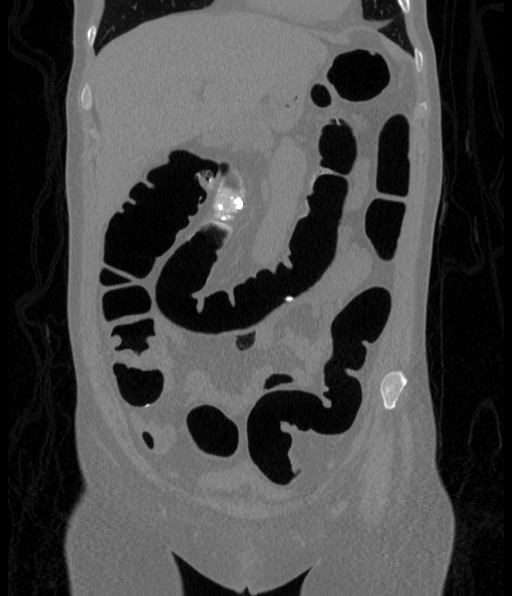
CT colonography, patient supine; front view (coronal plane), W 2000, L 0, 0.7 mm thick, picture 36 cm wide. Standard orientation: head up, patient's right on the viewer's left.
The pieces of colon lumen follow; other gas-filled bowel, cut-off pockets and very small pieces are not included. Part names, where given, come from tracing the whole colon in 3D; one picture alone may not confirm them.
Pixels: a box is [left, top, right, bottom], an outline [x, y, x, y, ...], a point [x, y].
Colon lumen: 12 pieces.
Cecum, on the patient's right, at [100, 270, 128, 284]: 0.9 cm wide, filled with gas. Cecum, on the patient's right, at [103, 287, 150, 320]: 1.9 cm wide, gas-filled, no fluid. Stretch from the hepatic flexure to the cecum-ascending junction, on the patient's right, at outline [175, 151, 209, 160, 217, 170, 214, 175, 210, 168, 194, 173, 193, 178, 205, 192, 204, 199, 200, 201, 203, 196, 198, 197, 196, 212, 187, 215, 187, 224, 174, 234, 171, 245, 154, 257, 144, 277, 137, 277, 105, 262, 109, 223, 115, 214, 125, 211, 125, 202, 137, 203, 130, 196, 137, 184, 155, 188, 148, 179, 149, 173, 167, 165]: 3.9 cm wide, gas-filled, no fluid. Cecum, on the patient's right, at outline [149, 318, 152, 320, 152, 330, 154, 333, 153, 335, 148, 335, 144, 338, 144, 341, 147, 345, 146, 348, 142, 350, 133, 349, 130, 347, 124, 347, 120, 349, 116, 348, 122, 344, 123, 340, 118, 333, 114, 333, 112, 335, 112, 332, 116, 326, 129, 325, 148, 320]: 1.6 cm wide, filled with gas. Transverse colon, across the midline, at outline [228, 175, 240, 179, 243, 207, 226, 221, 230, 229, 214, 250, 215, 259, 204, 283, 190, 293, 196, 299, 198, 314, 205, 298, 216, 292, 225, 292, 234, 307, 237, 285, 256, 279, 261, 271, 274, 275, 280, 264, 292, 269, 290, 242, 299, 221, 311, 212, 308, 197, 315, 192, 314, 184, 321, 175, 339, 176, 346, 182, 335, 246, 329, 263, 310, 286, 295, 296, 282, 297, 282, 302, 259, 320, 246, 327, 217, 332, 194, 330, 171, 320, 161, 310, 156, 298, 157, 283, 175, 251, 201, 232, 210, 219, 218, 184]: 3.1 cm wide, 10% of it is fluid, tagged bright, near 340 HU, fluid at [202, 175, 244, 244]. Sigmoid colon, on the patient's right, at [187, 406, 237, 455]: 2.7 cm wide, gas only. Sigmoid colon near the descending colon, on the patient's left, at outline [373, 288, 388, 293, 389, 310, 378, 336, 372, 341, 360, 341, 365, 353, 359, 368, 343, 369, 357, 380, 360, 389, 353, 420, 343, 431, 331, 433, 311, 427, 303, 430, 295, 423, 280, 420, 279, 429, 290, 437, 286, 455, 293, 476, 284, 484, 272, 480, 250, 454, 247, 429, 252, 409, 262, 397, 276, 391, 306, 392, 317, 397, 323, 407, 330, 408, 332, 400, 324, 392, 330, 389, 326, 385, 325, 366, 334, 355, 332, 324, 353, 299]: 2.9 cm wide, gas-filled, no fluid. Transverse colon, on the patient's left, at [311, 85, 329, 106]: 1.2 cm wide, gas only. Transverse colon, on the patient's left, at [319, 124, 355, 173]: 2.5 cm wide, gas only. Splenic flexure running into the transverse colon, on the patient's left, at [328, 50, 388, 100]: 3.4 cm wide, no fluid. Descending colon, on the patient's left, at [366, 199, 404, 258]: 2.5 cm wide, filled with gas. Descending colon, on the patient's left, at [377, 115, 408, 195]: 2.1 cm wide, gas-filled, no fluid.